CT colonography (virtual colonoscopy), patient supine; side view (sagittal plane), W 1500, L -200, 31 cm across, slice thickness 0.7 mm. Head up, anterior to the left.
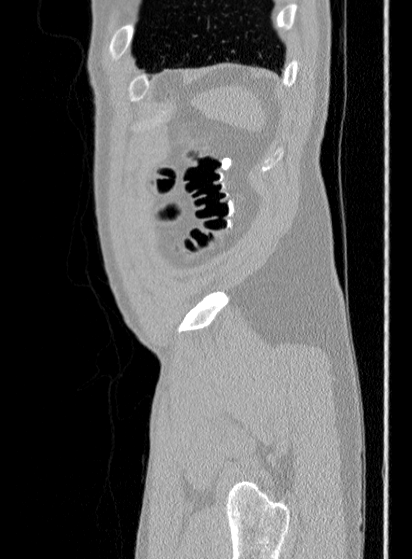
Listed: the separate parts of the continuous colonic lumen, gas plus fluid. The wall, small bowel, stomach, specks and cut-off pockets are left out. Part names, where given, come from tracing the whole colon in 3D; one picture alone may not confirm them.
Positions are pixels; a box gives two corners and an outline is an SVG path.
The plane lies 13 cm left of the midline. Colon lumen: 2 pieces.
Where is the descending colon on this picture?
Outline M205 157L217 162L222 158L230 160L228 167L217 166L213 170L222 173L223 179L213 180L212 184H224L218 190L224 196L218 201L222 204L231 200L232 213L221 218L225 222L229 220L231 225L207 227L205 222L219 218L217 214L201 218L196 215L206 205H197L195 201L207 194L193 196L198 190L186 189L190 181L184 179L187 170L197 167L199 159Z, 1.8 cm wide, 10% of it is fluid, tagged bright, near 1260 HU, up to 9 mm deep, fluid at x1=219 y1=158 x2=230 y2=167, x1=218 y1=173 x2=223 y2=181 and x1=225 y1=199 x2=233 y2=215; x1=191 y1=229 x2=208 y2=246, 0.8 cm wide, gas-filled, no fluid.